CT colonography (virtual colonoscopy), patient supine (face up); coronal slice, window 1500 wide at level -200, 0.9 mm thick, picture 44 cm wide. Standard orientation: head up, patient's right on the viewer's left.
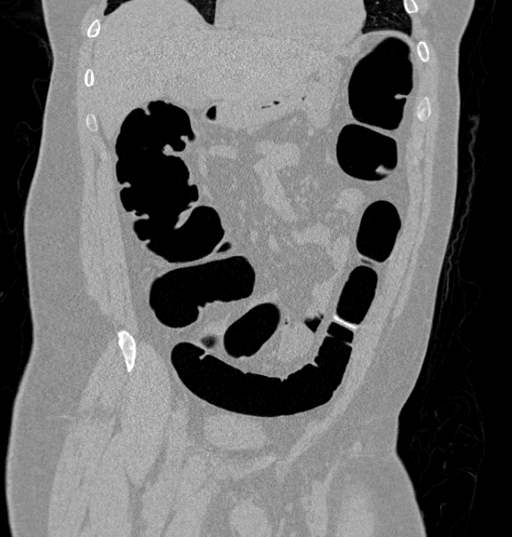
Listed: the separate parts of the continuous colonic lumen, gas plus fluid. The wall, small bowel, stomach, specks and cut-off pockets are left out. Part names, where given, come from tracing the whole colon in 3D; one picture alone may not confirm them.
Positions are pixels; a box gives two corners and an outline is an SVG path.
8 separate pieces of colon lumen.
Stretch from the hepatic flexure to the cecum-ascending junction, on the patient's right, at outline M152 101L184 111L193 135L192 139L187 134L179 136L184 143L181 150H174L169 143L161 149L166 156L179 157L188 172L187 185H195L197 191L196 200H191L177 215L173 229L180 228L195 208L207 207L216 212L223 231L214 247L194 260L168 261L148 247L151 239H140L134 225L150 216L146 212L136 214L135 208L127 210L121 200V191L131 184L127 180L120 182L117 177V139L126 117L138 108L149 115Z: 4.8 cm wide, gas-filled, no fluid. Cecum, on the patient's right, at outline M240 256L248 262L254 275L247 296L198 304L196 318L180 327L169 326L158 318L150 303L152 285L158 278L176 269Z: 4.1 cm wide, filled with gas. Sigmoid colon near the descending colon, across the midline, at outline M332 323L352 332L351 341L343 342L351 349L340 382L325 402L293 413L263 416L217 406L183 382L171 358L174 347L186 342L203 350L198 356L200 360L213 356L243 374L278 378L282 382L308 364L319 367L315 358L326 337H334L328 332Z: 3.6 cm wide, filled with gas. Sigmoid colon near the rectum, near the midline, at outline M264 303L274 305L278 312V320L272 333L250 355L229 354L224 340L226 331L243 315Z: 3.0 cm wide, gas-filled, no fluid. Junction of the sigmoid and descending colon, on the patient's left, at outline M360 266L370 268L376 275V282L368 308L362 319L356 324L357 327L353 328L338 322L334 317L339 315L337 308L345 284L354 269Z: 2.6 cm wide, fluid fills about 10%, contrast-tagged, about 360 HU, fluid at x1=334 y1=316 x2=357 y2=327. Transverse colon, on the patient's left, at x1=337 y1=125 x2=396 y2=180: 4.0 cm wide, gas-filled, no fluid. Splenic flexure running into the transverse colon, on the patient's left, at x1=349 y1=38 x2=411 y2=128: 4.2 cm wide, gas-filled, no fluid. Descending colon, on the patient's left, at x1=357 y1=201 x2=400 y2=261: 3.3 cm wide, gas-filled, no fluid.